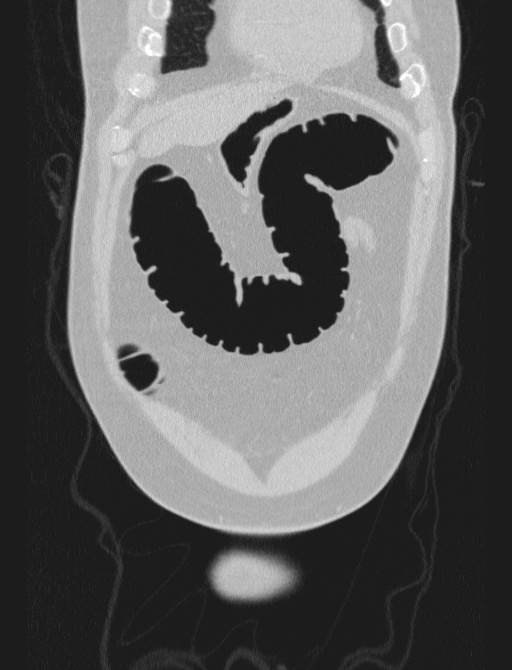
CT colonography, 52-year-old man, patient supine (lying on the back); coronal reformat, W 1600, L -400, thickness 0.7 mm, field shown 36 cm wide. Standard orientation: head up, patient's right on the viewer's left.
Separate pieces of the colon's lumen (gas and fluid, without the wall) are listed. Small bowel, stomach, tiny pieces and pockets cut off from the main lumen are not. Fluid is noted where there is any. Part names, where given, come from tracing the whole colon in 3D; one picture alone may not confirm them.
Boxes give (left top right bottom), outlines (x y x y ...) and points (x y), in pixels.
3 separate pieces of colon lumen.
Cecum, on the patient's right, at (119 346 134 357): 0.5 cm wide. Cecum, on the patient's right, at outline (141 354 147 354 150 357 150 360 155 363 157 370 153 380 145 388 139 390 128 380 125 375 126 371 122 369 120 362 140 356): 2.1 cm wide. Transverse colon near the hepatic flexure, across the midline, at outline (333 114 352 122 358 115 369 117 396 140 385 138 390 162 355 184 337 189 315 174 303 174 331 198 337 236 345 246 347 263 339 269 347 272 348 282 339 294 341 309 309 341 295 343 287 333 288 345 279 351 265 352 258 342 255 352 242 353 238 345 225 349 222 339 206 341 206 333 199 336 183 323 183 310 171 310 150 286 156 265 144 269 137 259 134 245 140 237 132 236 131 223 138 179 162 165 169 171 155 181 186 181 219 247 220 266 227 263 233 273 239 307 244 278 248 285 255 277 268 285 270 276 303 283 283 261 290 253 274 245 276 228 264 218 259 173 279 134 296 125 305 133 307 123 324 125 324 117): 4.8 cm wide.